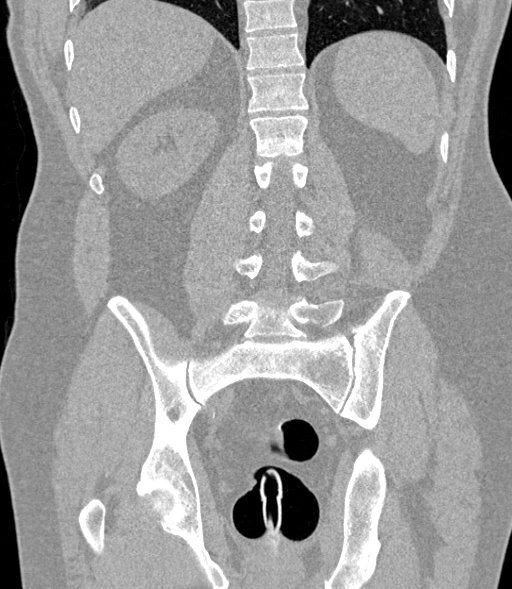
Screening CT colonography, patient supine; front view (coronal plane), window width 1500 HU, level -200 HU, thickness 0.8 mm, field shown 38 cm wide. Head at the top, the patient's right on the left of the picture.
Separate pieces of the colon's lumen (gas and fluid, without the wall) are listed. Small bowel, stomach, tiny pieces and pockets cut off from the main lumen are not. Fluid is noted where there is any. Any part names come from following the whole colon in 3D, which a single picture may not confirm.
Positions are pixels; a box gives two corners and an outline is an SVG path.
3 separate pieces of colon lumen.
Rectum, near the midline, at outline M264 467V472L267 475L264 473L261 474L258 492L261 502L262 521L265 528L261 535L248 537L243 535L236 527L233 511L237 501L251 491L257 484V479L254 476L258 470Z: 2.1 cm wide, gas-filled; some tagged residue lies along the wall. Rectum at outline M268 467L281 469L296 477L312 493L317 503L318 517L313 530L306 537L292 539L283 534L280 528L282 524V479L276 469Z: 2.8 cm wide, gas, with bright residue at its wall. Upper rectum or lowest sigmoid colon at x1=282 y1=420 x2=317 y2=460: 2.5 cm wide.